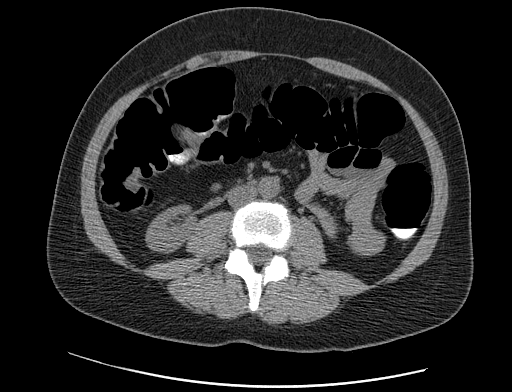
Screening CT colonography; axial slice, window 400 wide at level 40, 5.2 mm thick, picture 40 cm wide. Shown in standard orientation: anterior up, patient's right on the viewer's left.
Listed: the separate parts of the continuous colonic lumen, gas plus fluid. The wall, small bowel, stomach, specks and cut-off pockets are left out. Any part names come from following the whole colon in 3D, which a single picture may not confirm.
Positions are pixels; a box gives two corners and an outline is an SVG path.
Patient supine (face up): fluid settles along the back wall.
The slice lies about 4 cm above the top of the iliac crests. Colon lumen: 5 pieces.
| Part | Side | Place | Width | Content |
| --- | --- | --- | --- | --- |
| ascending colon near the cecum | on the patient's right | outline M156 91L161 92L170 113L168 130L180 151L168 153L162 146L160 151L165 166L157 168L149 160L148 175H144L139 164L123 171L122 178L115 183L127 194L135 196L142 189L139 203L127 207L118 198L108 201L102 191L106 183V158L110 152L116 151L119 124L140 99L148 101L156 114L164 117L167 113L157 99Z | 3.7 cm | gas only |
| cecum | on the patient's right | x1=168 y1=68 x2=233 y2=130 | 3.8 cm | gas only |
| transverse colon | on the patient's left | outline M283 86L289 89L286 103L299 87L317 94L325 105L320 115L322 119L328 115L330 118L333 116L331 104L336 102L341 116L349 113L355 140L350 139L344 116L341 125L346 143L340 145L334 133L332 138L336 147L330 150L319 149L320 142L314 139L310 148L301 145L296 140L299 133L296 131L290 135L272 107L275 93Z | 2.8 cm | no fluid |
| transverse colon | on the patient's left | x1=359 y1=94 x2=403 y2=146 | 3.0 cm | gas only |
| descending colon | on the patient's left | x1=383 y1=166 x2=430 y2=236 | 3.2 cm | fluid fills about 5%, tagged bright, near 690 HU, up to 9 mm deep, fluid at x1=392 y1=226 x2=415 y2=236 |
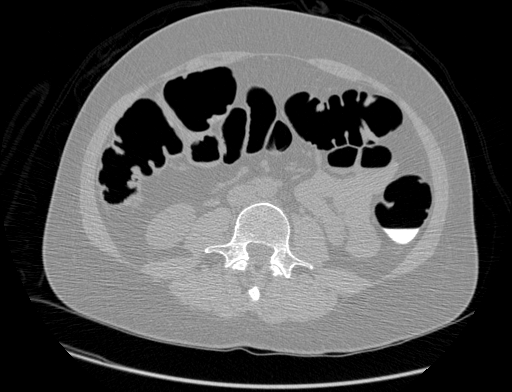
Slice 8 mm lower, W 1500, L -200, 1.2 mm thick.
Colon lumen: 4 pieces.
| Part | Side | Place | Width | Content |
| --- | --- | --- | --- | --- |
| ascending colon near the cecum | on the patient's right | outline M141 99L154 102L160 109L181 142V149L170 153L163 144V163L156 166L152 159L146 161L150 174L142 172L139 165H132L125 186L134 190L118 202H109L104 193L109 188L99 179L103 154L109 148L117 155L125 154L115 143L123 142L115 127L125 112Z | 3.7 cm | filled with gas |
| cecum | on the patient's right | x1=164 y1=67 x2=235 y2=130 | 3.5 cm | no fluid |
| transverse colon | on the patient's left | outline M349 90L356 92V102L362 92L366 94L362 102L364 107L373 103L378 98L376 96L390 100L400 110V123L378 136L361 118L358 126L360 145L349 142L346 129L343 132L345 143L337 145L333 137L330 140L333 146L325 149L301 136L285 111L286 102L302 92L307 93L308 102L314 98L319 101L315 105L316 112H322L325 103L329 110V99L334 95L343 107V94Z | 2.5 cm | no fluid |
| descending colon | on the patient's left | x1=375 y1=176 x2=430 y2=243 | 2.8 cm | 15% of it is fluid, tagged (760 HU), up to 13 mm deep, fluid at x1=383 y1=227 x2=418 y2=243 |
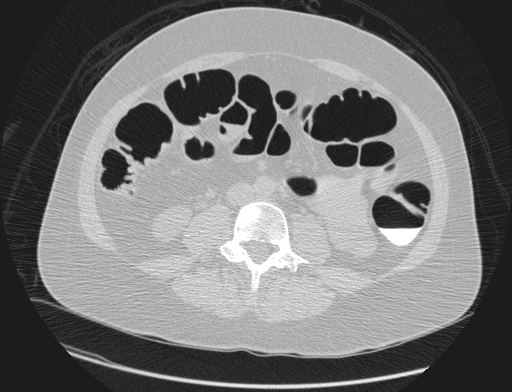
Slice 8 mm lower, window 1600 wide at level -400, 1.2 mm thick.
Colon lumen: 6 pieces.
| Part | Side | Place | Width | Content |
| --- | --- | --- | --- | --- |
| ascending colon | on the patient's right | x1=101 y1=150 x2=129 y2=188 | 1.6 cm | gas only |
| cecum near the ascending colon | on the patient's right | outline M145 103L155 106L168 118L171 123V133L167 141L163 140L160 143L156 154L153 157L145 155L142 162L121 147L129 152L133 149L116 135V128L131 109Z | 3.5 cm | gas only |
| cecum | on the patient's right | x1=165 y1=69 x2=234 y2=124 | 2.8 cm | filled with gas |
| transverse colon | on the patient's left | x1=311 y1=88 x2=395 y2=141 | 3.3 cm | gas-filled, no fluid |
| descending colon | on the patient's left | outline M382 196L389 197L399 203L412 215L423 218L420 229L409 242L403 245L396 244L379 229L380 226L373 216V206L376 200Z | 2.6 cm | fluid fills about 35%, tagged bright, near 750 HU, up to 16 mm deep, fluid at x1=379 y1=226 x2=420 y2=245 |
| descending colon | on the patient's left | outline M410 182L421 184L428 190L429 199L427 204L423 202H420L418 204L425 209V212L420 207L410 202L400 191L398 192L396 190L402 184Z | 1.6 cm | no fluid |